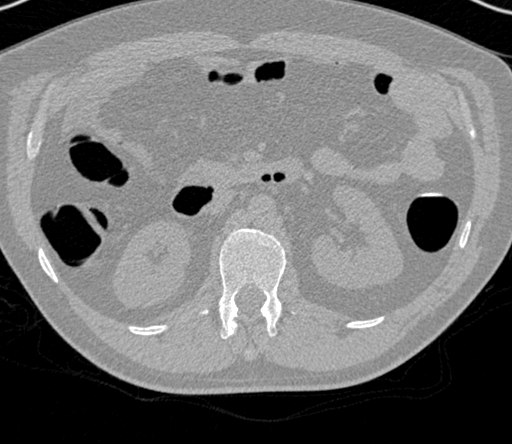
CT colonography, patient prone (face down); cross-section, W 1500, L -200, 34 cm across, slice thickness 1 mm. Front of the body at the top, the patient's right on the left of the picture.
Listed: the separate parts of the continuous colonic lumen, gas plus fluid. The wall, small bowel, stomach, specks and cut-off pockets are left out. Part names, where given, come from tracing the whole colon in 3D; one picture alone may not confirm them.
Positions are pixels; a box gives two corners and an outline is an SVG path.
The slice lies about 11 cm above the top of the iliac crests. Colon lumen: 4 pieces.
| Part | Side | Place | Width | Content |
| --- | --- | --- | --- | --- |
| ascending colon | on the patient's right | outline M64 206L74 207L99 238V243L94 250L78 259L77 265L67 264L61 258L41 226L44 215L49 213L54 219Z | 2.8 cm | no fluid |
| transverse colon | on the patient's right | outline M84 142L101 144L120 162V169L127 174L126 180L119 185L110 182V176L101 180H94L83 175L75 166L70 149Z | 2.3 cm | gas-filled, no fluid |
| ascending colon | on the patient's right | x1=90 y1=209 x2=106 y2=227 | 0.5 cm | no fluid |
| descending colon | on the patient's left | x1=407 y1=197 x2=456 y2=251 | 3.1 cm | gas-filled; some tagged residue lies along the wall |